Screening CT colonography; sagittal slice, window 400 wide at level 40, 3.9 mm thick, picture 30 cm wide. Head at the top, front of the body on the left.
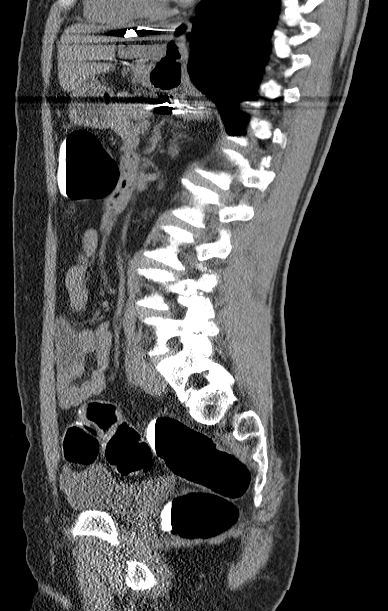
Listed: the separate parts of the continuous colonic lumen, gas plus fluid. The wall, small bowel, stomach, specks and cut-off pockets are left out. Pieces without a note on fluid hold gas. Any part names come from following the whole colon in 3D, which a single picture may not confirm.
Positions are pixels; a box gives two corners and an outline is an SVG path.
Patient prone (face down): fluid settles along the anterior wall.
The plane lies 2 cm left of the midline. The open lumen of the colon shows in 6 places.
| Part | Place | Width | Content |
| --- | --- | --- | --- |
| loop of colon | x1=58 y1=131 x2=117 y2=197 | 4.1 cm | fluid fills about 15%, tagged (900 HU), up to 9 mm deep, fluid at x1=58 y1=141 x2=69 y2=196 |
| loop of colon | x1=64 y1=428 x2=97 y2=462 | 2.0 cm | gas |
| loop of colon | x1=88 y1=404 x2=113 y2=427 | 1.5 cm | gas |
| loop of colon | outline M124 424L127 429L133 430L136 434V446L139 448L144 443L150 453L136 469L129 470L127 473L119 470L120 466L118 463H111L107 458V446Z | 2.2 cm | gas |
| loop of colon | outline M159 419L175 421L206 437L217 451L239 464L247 474L243 491L231 496L175 472L165 457L152 448L148 438L149 425Z | 3.5 cm | 5% of it is fluid, tagged bright, near 1280 HU, up to 8 mm deep, fluid at x1=148 y1=421 x2=157 y2=448 |
| loop of colon | x1=162 y1=494 x2=235 y2=535 | 3.1 cm | about 10% fluid, tagged bright, near 910 HU, up to 9 mm deep, fluid at x1=162 y1=503 x2=173 y2=530 |